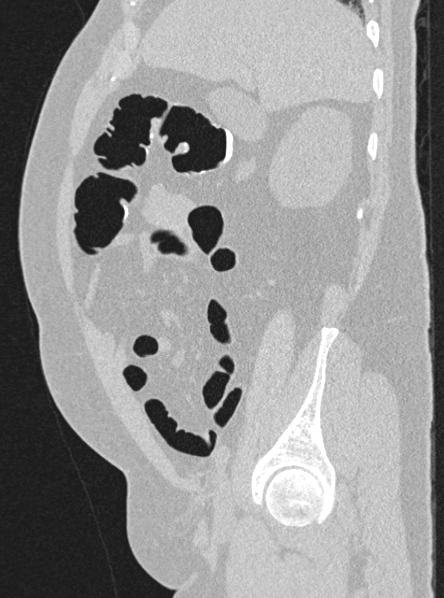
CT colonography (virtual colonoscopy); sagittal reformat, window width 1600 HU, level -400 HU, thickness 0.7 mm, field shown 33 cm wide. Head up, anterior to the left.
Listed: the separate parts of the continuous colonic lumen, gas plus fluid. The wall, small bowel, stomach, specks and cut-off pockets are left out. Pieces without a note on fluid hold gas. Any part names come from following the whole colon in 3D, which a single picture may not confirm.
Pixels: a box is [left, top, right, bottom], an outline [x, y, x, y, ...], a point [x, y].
Patient supine (face up): fluid settles along the posterior wall.
The plane lies 7 cm right of the midline. The open lumen of the colon shows in 5 places.
1. Transverse colon: [75, 173, 135, 253]; 3.3 cm wide; gas, with bright residue at its wall.
2. Transverse colon: outline [131, 95, 139, 95, 143, 99, 158, 98, 166, 102, 166, 108, 161, 115, 149, 119, 148, 133, 153, 134, 148, 138, 149, 143, 138, 143, 148, 150, 141, 164, 131, 161, 130, 165, 107, 168, 99, 160, 106, 160, 107, 157, 97, 154, 94, 146, 104, 133, 110, 138, 112, 136, 107, 129, 115, 129, 110, 123, 114, 111, 121, 110, 120, 100]; 2.6 cm wide; almost all gas.
3. Cecum: outline [157, 232, 166, 232, 170, 236, 175, 237, 183, 245, 184, 251, 182, 253, 177, 253, 174, 251, 162, 252, 159, 249, 160, 242, 158, 240, 152, 240, 153, 234]; 1.2 cm wide.
4. Transverse colon near the hepatic flexure: outline [173, 106, 186, 106, 196, 114, 201, 114, 216, 129, 228, 130, 232, 139, 229, 158, 226, 161, 220, 159, 212, 168, 178, 171, 172, 158, 186, 154, 190, 145, 185, 140, 180, 141, 171, 152, 164, 145, 169, 138, 168, 134, 162, 135, 160, 132]; 2.8 cm wide; fluid fills about 5%, tagged (1110 HU), up to 7 mm deep, fluid at [223, 130, 232, 160].
5. Cecum: [188, 207, 222, 253]; 2.3 cm wide.